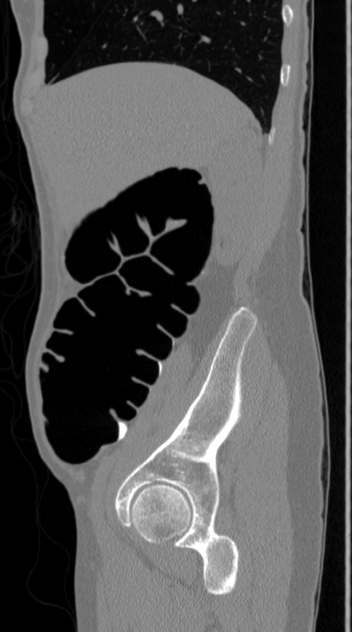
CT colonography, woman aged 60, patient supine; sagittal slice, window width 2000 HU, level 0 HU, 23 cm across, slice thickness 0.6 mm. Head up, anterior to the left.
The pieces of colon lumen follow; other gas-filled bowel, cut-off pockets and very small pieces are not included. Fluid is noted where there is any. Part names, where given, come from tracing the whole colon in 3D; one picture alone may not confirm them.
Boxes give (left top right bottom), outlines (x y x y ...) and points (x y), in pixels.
The plane lies 7 cm right of the midline. The open lumen of the colon shows in one place.
1. Stretch from the transverse colon to the cecum: outline (170 168 195 170 210 196 208 253 185 283 198 295 196 308 187 313 169 305 186 318 178 336 156 323 171 342 164 358 135 349 156 362 157 375 152 383 130 376 148 390 139 405 125 401 135 411 130 419 108 409 126 426 120 440 102 443 85 461 65 461 47 436 40 379 41 369 49 371 44 353 65 361 47 347 53 333 74 334 54 326 58 312 74 297 94 317 78 294 109 275 116 275 126 295 151 296 128 284 119 270 144 256 173 275 151 248 188 220 168 216 154 235 147 217 136 213 148 239 144 250 123 255 111 231 112 241 106 241 119 262 87 282 69 272 68 244 93 212); 4.6 cm wide; under 5% fluid, tagged (1170 HU), up to 7 mm deep, fluid at (116 422 126 440).